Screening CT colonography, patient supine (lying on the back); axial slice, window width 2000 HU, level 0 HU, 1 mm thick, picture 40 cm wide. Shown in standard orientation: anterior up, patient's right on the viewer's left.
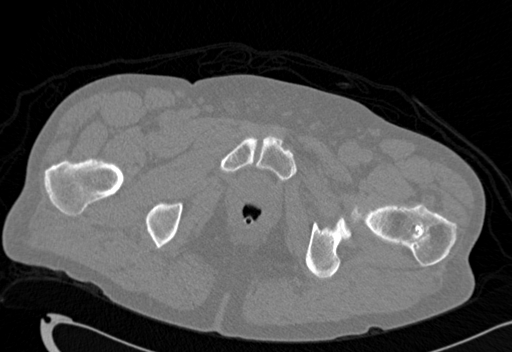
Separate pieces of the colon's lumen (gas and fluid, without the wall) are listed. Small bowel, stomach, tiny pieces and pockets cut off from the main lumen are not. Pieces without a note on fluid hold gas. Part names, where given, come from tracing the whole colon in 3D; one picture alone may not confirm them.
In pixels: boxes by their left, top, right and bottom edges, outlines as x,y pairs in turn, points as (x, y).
The slice lies about 18 cm below the iliac crests. One piece of colon lumen.
1. Rectum, near the midline: (l=243, t=206, r=259, b=218); 0.6 cm wide.